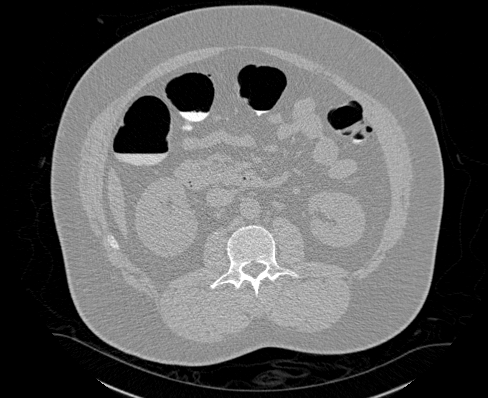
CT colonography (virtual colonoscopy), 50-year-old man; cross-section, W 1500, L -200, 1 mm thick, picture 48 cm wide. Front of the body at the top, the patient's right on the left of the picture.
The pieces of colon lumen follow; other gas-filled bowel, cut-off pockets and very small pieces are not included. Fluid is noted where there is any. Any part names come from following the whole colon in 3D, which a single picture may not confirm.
Boxes give (left top right bottom), outlines (x y x y ...) and points (x y), in pixels.
Patient supine (lying on the back): fluid settles along the back wall.
The slice lies about 7 cm above the iliac crests. The open lumen of the colon shows in 4 places.
Upper cecum or lowest ascending colon, on the patient's right, at (113 96 169 163): 4.4 cm wide, about 15% fluid, tagged (230 HU), up to 12 mm deep, fluid at (115 152 165 163). Transverse colon, on the patient's right, at (166 73 213 121): 4.0 cm wide, fluid fills about 15%, tagged bright, near 570 HU, up to 12 mm deep, fluid at (180 110 207 121). Transverse colon, near the midline, at (238 65 285 109): 3.7 cm wide, gas, with bright residue at its wall. Descending colon, on the patient's left, at outline (353 101 356 102 361 108 361 118 342 128 335 128 328 119 328 114 330 111 332 112 341 107 354 107 355 106 352 102): 1.9 cm wide.